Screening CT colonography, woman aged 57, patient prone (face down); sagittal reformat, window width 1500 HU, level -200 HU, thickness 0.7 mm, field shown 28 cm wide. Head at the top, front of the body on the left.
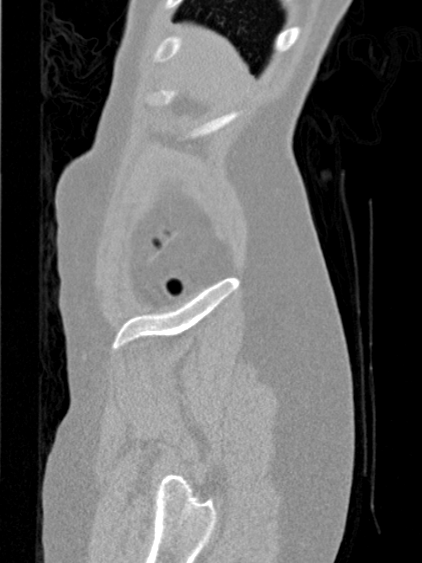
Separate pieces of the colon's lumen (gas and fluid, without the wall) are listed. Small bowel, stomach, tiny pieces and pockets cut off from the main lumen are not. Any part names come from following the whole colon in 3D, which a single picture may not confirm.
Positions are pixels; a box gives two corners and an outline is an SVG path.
The plane lies 13 cm right of the midline. Colon lumen: one piece.
1. Upper cecum or lowest ascending colon: x1=167 y1=280 x2=180 y2=294; 0.8 cm wide; filled with gas.